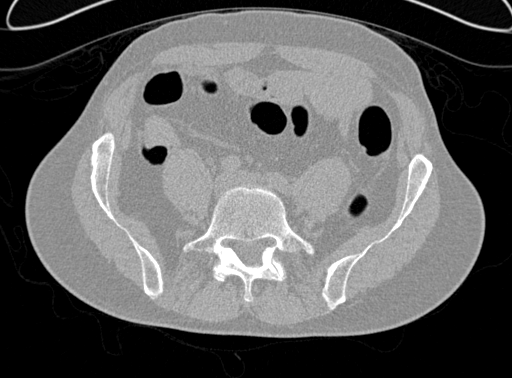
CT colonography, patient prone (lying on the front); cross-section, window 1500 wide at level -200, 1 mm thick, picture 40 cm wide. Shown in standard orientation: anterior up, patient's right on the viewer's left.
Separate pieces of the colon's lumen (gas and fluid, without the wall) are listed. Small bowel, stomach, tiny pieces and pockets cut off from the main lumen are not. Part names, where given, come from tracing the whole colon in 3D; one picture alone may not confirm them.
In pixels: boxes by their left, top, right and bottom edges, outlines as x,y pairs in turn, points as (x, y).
Height: about 4 cm below the iliac crests. The open lumen of the colon shows in 5 places.
1. Sigmoid colon, on the patient's right: (l=144, t=72, r=181, b=103); 2.3 cm wide; filled with gas.
2. Sigmoid colon, near the midline: (l=251, t=102, r=285, b=133); 2.2 cm wide; filled with gas.
3. Sigmoid colon, on the patient's left: (l=292, t=107, r=307, b=135); 1.2 cm wide; no fluid.
4. Junction of the sigmoid and descending colon, on the patient's left: (l=351, t=197, r=365, b=213); 0.9 cm wide; filled with gas.
5. Sigmoid colon, on the patient's left: (l=359, t=107, r=390, b=155); 2.5 cm wide; gas only.